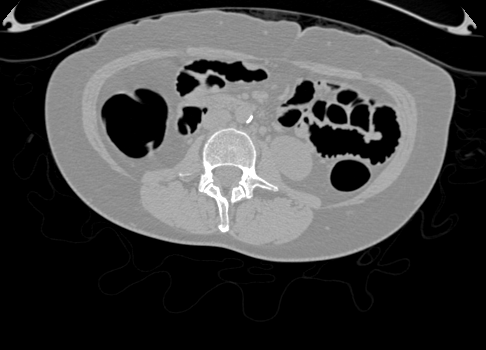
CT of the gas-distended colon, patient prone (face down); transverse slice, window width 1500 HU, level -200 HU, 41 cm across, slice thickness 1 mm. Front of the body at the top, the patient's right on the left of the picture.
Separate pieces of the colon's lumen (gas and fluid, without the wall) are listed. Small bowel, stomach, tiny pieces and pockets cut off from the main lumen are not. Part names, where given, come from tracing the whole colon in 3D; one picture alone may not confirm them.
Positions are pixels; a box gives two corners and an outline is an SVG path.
The slice lies about 5 cm above the iliac crests. 2 separate pieces of colon lumen.
| Part | Side | Place | Width | Content |
| --- | --- | --- | --- | --- |
| colonic loop | on the patient's right | x1=102 y1=89 x2=166 y2=157 | 4.0 cm | filled with gas |
| colonic loop | on the patient's left | x1=331 y1=160 x2=369 y2=190 | 2.5 cm | no fluid |